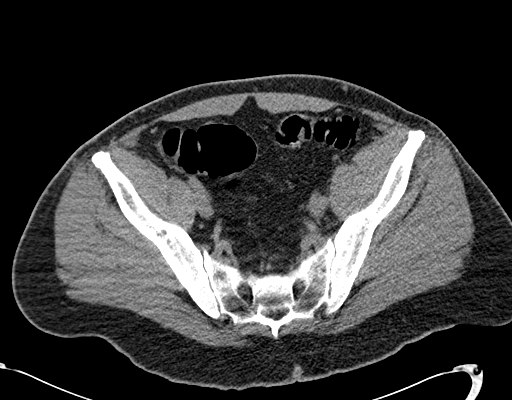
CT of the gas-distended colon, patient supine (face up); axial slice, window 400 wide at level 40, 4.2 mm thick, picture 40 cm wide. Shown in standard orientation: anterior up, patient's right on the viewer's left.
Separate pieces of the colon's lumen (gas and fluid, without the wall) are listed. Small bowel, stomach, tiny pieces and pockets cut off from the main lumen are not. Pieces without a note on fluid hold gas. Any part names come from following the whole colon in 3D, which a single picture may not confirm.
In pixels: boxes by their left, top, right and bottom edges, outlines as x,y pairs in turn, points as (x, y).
Level: about 9 cm below the top of the iliac crests. Colon lumen: 5 pieces.
1. Colon, on the patient's right: (l=164, t=131, r=177, b=152); 1.0 cm wide.
2. Colon, on the patient's right: (l=181, t=125, r=254, b=175); 3.6 cm wide.
3. Colon, on the patient's left: outline (295,116,299,119,300,124,294,135,294,138,287,139,287,132,282,128,287,120); 1.1 cm wide.
4. Colon, on the patient's left: (l=316, t=126, r=323, b=139); 0.5 cm wide.
5. Colon, on the patient's left: outline (344,117,350,118,351,127,347,132,348,138,346,144,343,146,339,146,336,144,340,137,338,133,334,135,331,142,329,141,328,136,331,133,333,125,337,127,344,123); 0.8 cm wide.